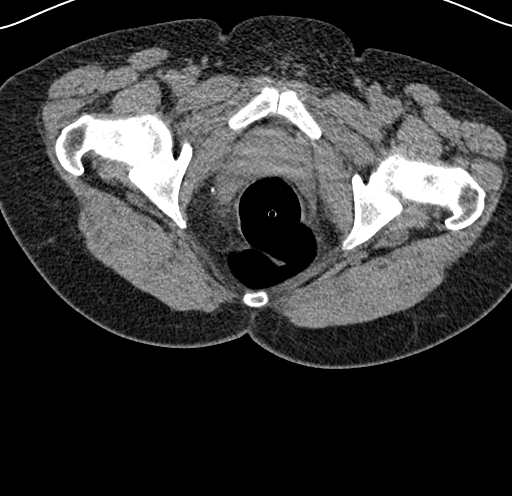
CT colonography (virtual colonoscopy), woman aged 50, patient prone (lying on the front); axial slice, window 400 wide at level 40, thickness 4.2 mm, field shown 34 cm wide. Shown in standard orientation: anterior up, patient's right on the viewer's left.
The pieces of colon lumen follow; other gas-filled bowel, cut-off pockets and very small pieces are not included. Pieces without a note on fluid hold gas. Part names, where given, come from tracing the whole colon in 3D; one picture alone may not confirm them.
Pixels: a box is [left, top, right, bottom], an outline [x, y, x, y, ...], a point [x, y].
Level: about 14 cm below the top of the iliac crests. Colon lumen: one piece.
Rectum, near the midline, at [236, 181, 312, 285]: 3.9 cm wide.